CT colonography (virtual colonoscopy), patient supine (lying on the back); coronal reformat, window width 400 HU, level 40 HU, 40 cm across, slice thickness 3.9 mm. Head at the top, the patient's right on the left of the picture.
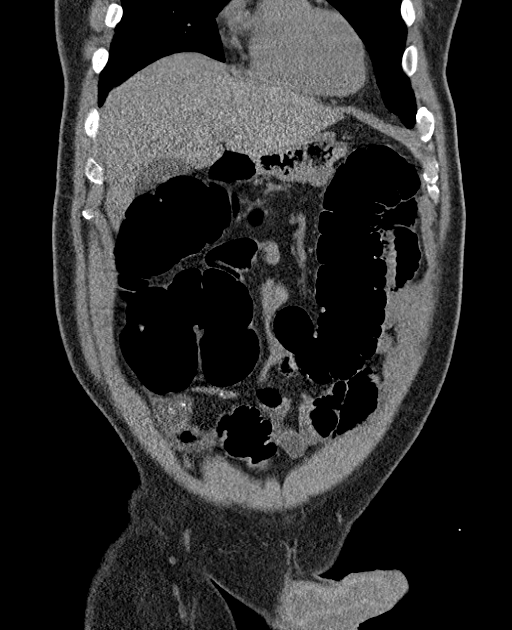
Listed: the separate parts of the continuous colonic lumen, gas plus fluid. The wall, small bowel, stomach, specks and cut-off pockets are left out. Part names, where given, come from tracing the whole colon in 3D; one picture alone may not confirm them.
Pixels: a box is [left, top, right, bottom], an outline [x, y, x, y, ...], a point [x, y].
The open lumen of the colon shows in 6 places.
1. Hepatic flexure, on the patient's right: outline [182, 177, 195, 179, 208, 190, 217, 187, 226, 197, 229, 216, 226, 222, 221, 203, 220, 234, 209, 241, 201, 231, 199, 238, 203, 244, 199, 249, 178, 257, 156, 274, 119, 258, 117, 243, 132, 204, 144, 196, 155, 197, 162, 204, 165, 199, 158, 193, 161, 185, 168, 186, 171, 180]; 5.0 cm wide; gas-filled, no fluid.
2. Ascending colon near the hepatic flexure, on the patient's right: [118, 263, 143, 276]; 0.6 cm wide; no fluid.
3. Stretch from the ascending colon to the cecum, on the patient's right: [122, 269, 257, 391]; 4.8 cm wide; gas-filled, no fluid.
4. Ascending colon near the hepatic flexure, on the patient's right: [122, 276, 142, 288]; 0.9 cm wide; filled with gas.
5. Sigmoid colon, near the midline: outline [242, 407, 246, 408, 247, 412, 252, 408, 257, 411, 256, 416, 260, 418, 259, 424, 265, 421, 269, 423, 269, 432, 264, 435, 265, 438, 261, 444, 263, 447, 272, 445, 274, 448, 267, 457, 253, 461, 251, 455, 236, 455, 225, 446, 230, 429, 221, 428, 221, 423]; 2.7 cm wide; no fluid.
6. Transverse colon, on the patient's left: outline [376, 146, 410, 165, 418, 183, 405, 198, 394, 185, 398, 201, 392, 205, 372, 202, 382, 208, 366, 227, 381, 247, 371, 258, 384, 264, 383, 285, 371, 286, 384, 294, 383, 306, 376, 307, 383, 311, 382, 321, 369, 321, 379, 327, 371, 336, 373, 351, 367, 358, 357, 352, 363, 362, 350, 376, 334, 377, 327, 370, 329, 378, 318, 381, 279, 339, 275, 321, 279, 312, 296, 307, 310, 322, 309, 335, 321, 336, 319, 321, 327, 307, 317, 299, 317, 281, 328, 263, 318, 257, 325, 235, 320, 220, 324, 212, 338, 214, 325, 207, 325, 195, 350, 155, 364, 151, 372, 162, 370, 149]; 4.2 cm wide; no fluid.